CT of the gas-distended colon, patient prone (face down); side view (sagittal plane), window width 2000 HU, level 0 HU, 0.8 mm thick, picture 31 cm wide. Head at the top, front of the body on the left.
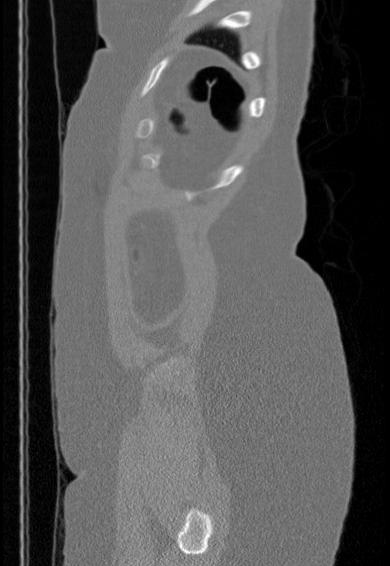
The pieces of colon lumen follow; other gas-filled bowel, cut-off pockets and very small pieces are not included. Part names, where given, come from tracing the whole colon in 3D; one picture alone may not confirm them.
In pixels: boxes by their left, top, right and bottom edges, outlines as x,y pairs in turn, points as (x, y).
The plane lies 14 cm left of the midline. One piece of colon lumen.
1. Descending colon running into the splenic flexure: outline (210,67,223,69,242,91,243,98,235,113,236,125,232,128,225,126,212,113,210,99,212,87,217,82,216,77,211,81,205,80,207,87,205,100,198,100,192,94,191,85,198,73); 2.4 cm wide; gas-filled, no fluid.